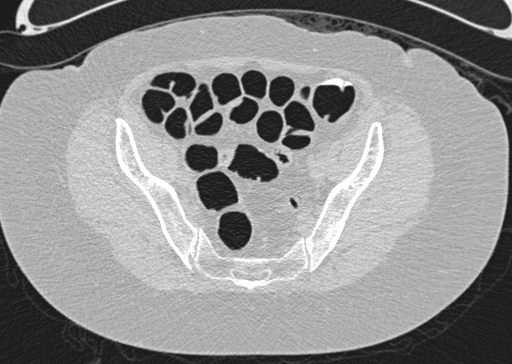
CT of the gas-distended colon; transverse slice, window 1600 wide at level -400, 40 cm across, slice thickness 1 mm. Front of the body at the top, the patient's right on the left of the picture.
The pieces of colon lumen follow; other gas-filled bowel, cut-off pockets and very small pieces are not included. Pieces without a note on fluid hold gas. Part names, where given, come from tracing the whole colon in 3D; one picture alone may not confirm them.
Pixels: a box is [left, top, right, bottom], an outline [x, y, x, y, ...], a point [x, y].
Position: prone (face down), as the fluid layers on the front side.
Height: about 8 cm below the iliac crests. 3 separate pieces of colon lumen.
1. Sigmoid colon, on the patient's right: [197, 172, 237, 210]; 2.6 cm wide.
2. Rectosigmoid region, near the midline: [219, 212, 250, 248]; 2.4 cm wide.
3. Sigmoid colon near the descending colon, on the patient's left: [313, 79, 354, 121]; 2.7 cm wide; about 15% fluid, contrast-tagged, about 860 HU, up to 8 mm deep, fluid at [322, 79, 350, 88].